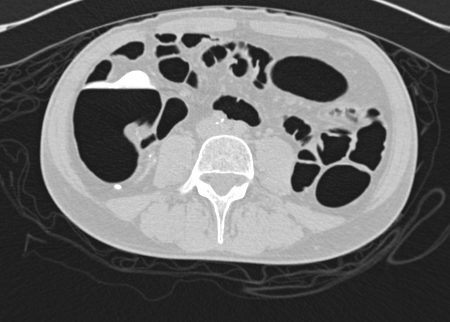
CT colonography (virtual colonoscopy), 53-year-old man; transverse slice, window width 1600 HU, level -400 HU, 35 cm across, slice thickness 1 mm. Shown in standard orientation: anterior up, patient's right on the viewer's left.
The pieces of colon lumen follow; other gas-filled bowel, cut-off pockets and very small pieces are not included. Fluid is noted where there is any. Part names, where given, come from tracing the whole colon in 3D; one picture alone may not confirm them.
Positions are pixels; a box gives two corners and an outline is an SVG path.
Position: prone (lying on the front), as the fluid layers on the front side.
Level: about 1 cm above the iliac crests. The open lumen of the colon shows in 3 places.
1. Cecum near the ascending colon, on the patient's right: x1=74 y1=71 x2=160 y2=181; 4.2 cm wide; fluid fills about 10%, tagged bright, near 500 HU, up to 15 mm deep, fluid at x1=88 y1=71 x2=155 y2=89.
2. Transverse colon, on the patient's left: x1=272 y1=57 x2=346 y2=101; 3.1 cm wide.
3. Descending colon, on the patient's left: x1=316 y1=165 x2=369 y2=206; 3.0 cm wide.